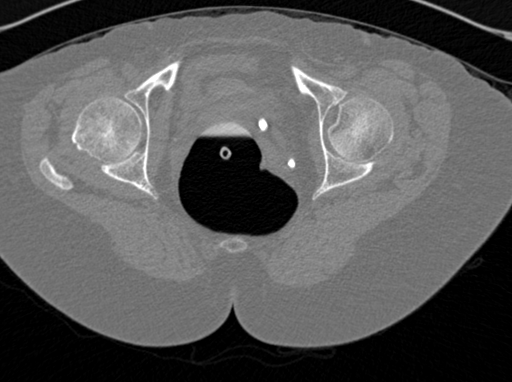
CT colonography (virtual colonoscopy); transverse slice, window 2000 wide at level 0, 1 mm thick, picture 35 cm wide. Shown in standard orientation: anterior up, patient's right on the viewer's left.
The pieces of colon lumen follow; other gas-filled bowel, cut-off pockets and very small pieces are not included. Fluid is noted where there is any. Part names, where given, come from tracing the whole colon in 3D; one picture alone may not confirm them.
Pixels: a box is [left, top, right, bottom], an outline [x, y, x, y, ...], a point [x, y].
Patient prone (face down): fluid settles along the front wall.
The slice lies about 15 cm below the iliac crests. Colon lumen: one piece.
| Part | Side | Place | Width | Content |
| --- | --- | --- | --- | --- |
| rectum | near the midline | [179, 123, 297, 234] | 5.7 cm | fluid fills about 5%, contrast-tagged, about 400 HU, up to 11 mm deep, fluid at [199, 123, 251, 138] |